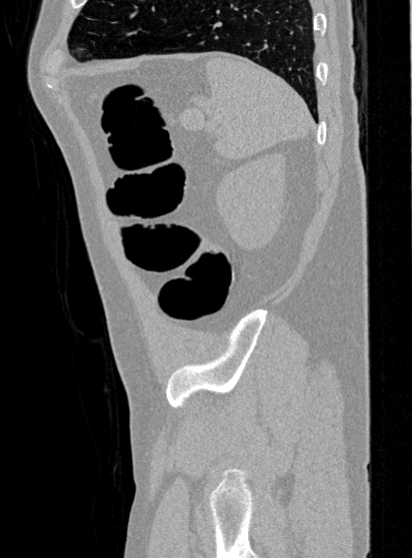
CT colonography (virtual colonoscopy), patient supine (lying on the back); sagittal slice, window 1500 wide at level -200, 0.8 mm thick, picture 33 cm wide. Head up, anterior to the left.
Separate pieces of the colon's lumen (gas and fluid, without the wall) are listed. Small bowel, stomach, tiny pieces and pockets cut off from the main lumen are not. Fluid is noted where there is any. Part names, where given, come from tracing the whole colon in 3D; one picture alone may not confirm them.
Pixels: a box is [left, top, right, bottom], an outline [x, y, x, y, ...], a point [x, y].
The plane lies 11 cm left of the midline. Colon lumen: 4 pieces.
1. Loop of colon: [102, 85, 172, 169]; 4.2 cm wide.
2. Loop of colon: [107, 164, 184, 217]; 3.5 cm wide.
3. Loop of colon: [122, 225, 199, 271]; 3.5 cm wide.
4. Loop of colon: [158, 253, 230, 319]; 3.2 cm wide.